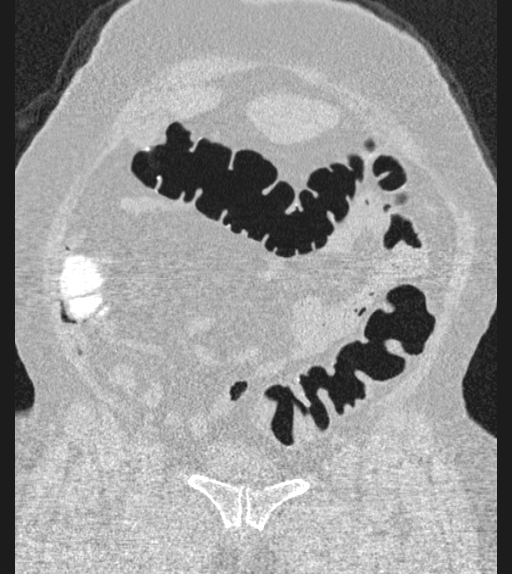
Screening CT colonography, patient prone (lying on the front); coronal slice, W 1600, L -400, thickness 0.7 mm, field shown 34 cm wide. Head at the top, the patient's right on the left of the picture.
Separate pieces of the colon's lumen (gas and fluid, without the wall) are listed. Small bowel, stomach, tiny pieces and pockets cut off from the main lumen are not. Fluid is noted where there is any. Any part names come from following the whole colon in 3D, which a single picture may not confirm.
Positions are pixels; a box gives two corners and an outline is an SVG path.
Colon lumen: 5 pieces.
1. Cecum, on the patient's right: x1=54 y1=256 x2=108 y2=320; 2.7 cm wide; fluid-filled, almost no gas, tagged bright, near 530 HU.
2. Transverse colon near the hepatic flexure, across the midline: outline M173 123L189 133V152L203 139L228 149L229 171L239 151L268 161L276 176L260 193L269 194L280 182L290 186L287 216L304 210L302 191L319 196L308 185L319 169L331 173L332 165H341L353 171L355 156L361 178L354 179L353 194L344 196L347 210L340 220L325 212L332 229L321 246L312 240L306 252L295 248L292 255H279L276 245L271 250L265 245L267 232L255 239L245 228L234 232L224 223L226 207L217 218L199 210L201 187L189 200L184 190L170 198L159 192L161 174L151 187L132 170L138 152L167 143Z; 2.8 cm wide; a trace of fluid.
3. Sigmoid colon, near the midline: outline M276 385H279L282 388H288L294 398L302 403L306 409V412L304 413L294 401L292 402L290 430L292 441L290 444L283 443L276 437L272 429V422L277 411L278 401L267 395L266 391Z; 1.3 cm wide.
4. Sigmoid-descending junction, on the patient's left: outline M403 285L421 292L425 310L434 319L421 351L411 354L401 340L384 339L385 350L402 358L401 371L375 379L355 368L353 374L362 384L364 395L355 398L352 405L344 402L341 412L336 410L328 389L318 387L315 395L328 418L325 428L318 426L310 412L312 402L301 383V375L308 377L312 368L319 367L333 377L340 352L356 341L363 345L370 341L365 335L370 317L379 310L386 314L394 312L396 307L387 296Z; 2.6 cm wide.
5. Transverse colon, on the patient's left: x1=374 y1=156 x2=404 y2=189; 1.0 cm wide.